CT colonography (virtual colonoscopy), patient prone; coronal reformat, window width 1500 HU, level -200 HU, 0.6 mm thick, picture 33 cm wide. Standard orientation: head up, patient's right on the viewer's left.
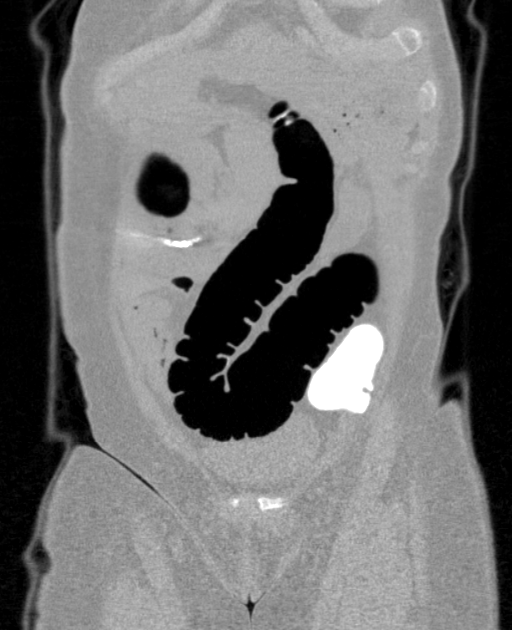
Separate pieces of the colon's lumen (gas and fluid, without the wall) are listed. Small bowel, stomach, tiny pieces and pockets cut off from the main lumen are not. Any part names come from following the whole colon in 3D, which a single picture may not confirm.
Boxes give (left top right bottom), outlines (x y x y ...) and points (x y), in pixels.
4 separate pieces of colon lumen.
1. Cecum, on the patient's right: (139 158 187 216); 3.0 cm wide; gas only.
2. Transverse colon, across the midline: outline (292 112 314 129 331 161 331 213 312 258 287 282 274 279 280 290 268 303 253 300 258 318 242 317 247 334 237 345 225 342 233 351 215 355 225 363 208 379 222 376 222 390 229 392 234 362 270 330 272 316 290 296 297 297 303 281 339 256 368 259 376 290 370 302 360 301 358 315 349 315 350 324 328 330 333 339 319 363 301 366 309 376 280 425 263 435 245 431 238 439 219 440 184 421 175 403 185 391 171 390 169 371 175 361 189 360 176 349 191 338 185 327 205 285 258 228 277 190 298 182 282 172 274 141 277 118); 4.3 cm wide; a trace of fluid.
3. Transverse colon, near the midline: (270 103 285 116); 0.5 cm wide; gas only.
4. Sigmoid colon near the descending colon, on the patient's left: outline (362 324 373 325 382 336 381 356 372 381 360 383 369 395 366 409 362 412 318 409 308 395 314 374 326 362 345 365 338 355 338 347 349 331); 2.9 cm wide; fluid-filled, almost no gas, tagged (810 HU).